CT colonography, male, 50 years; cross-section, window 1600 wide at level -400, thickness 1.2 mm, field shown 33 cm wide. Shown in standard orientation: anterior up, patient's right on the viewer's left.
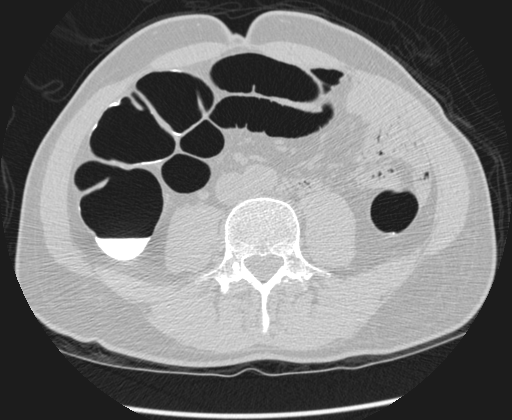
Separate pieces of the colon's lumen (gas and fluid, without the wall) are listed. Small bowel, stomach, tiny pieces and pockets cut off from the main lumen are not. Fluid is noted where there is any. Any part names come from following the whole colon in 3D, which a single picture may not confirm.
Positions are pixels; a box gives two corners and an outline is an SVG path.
Patient supine (face up): fluid settles along the back wall.
Level: at the iliac crests. 4 separate pieces of colon lumen.
1. Ascending colon, on the patient's right: x1=75 y1=162 x2=162 y2=259; 4.3 cm wide; 15% of it is fluid, contrast-tagged, about 1240 HU, up to 16 mm deep, fluid at x1=96 y1=236 x2=148 y2=259.
2. Transverse colon, on the patient's right: outline M133 94L145 105L159 127L172 138V152L161 158L136 162L97 155L90 141L108 109L119 106L122 99L127 98L137 110H144Z; 3.5 cm wide; gas-filled; some tagged residue lies along the wall.
3. Transverse colon, on the patient's right: outline M156 72L187 74L200 80L211 92L212 101L207 109L199 92H196L200 117L180 132L160 115L137 87L140 79Z; 3.0 cm wide.
4. Junction of the sigmoid and descending colon, on the patient's left: x1=371 y1=191 x2=417 y2=231; 2.5 cm wide.
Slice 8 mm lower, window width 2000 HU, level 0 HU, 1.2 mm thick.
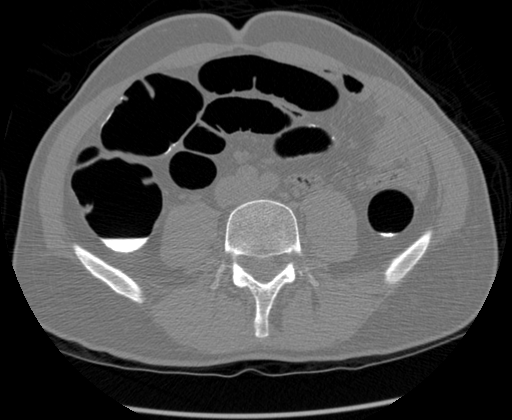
4 separate pieces of colon lumen.
1. Ascending colon, on the patient's right: x1=72 y1=158 x2=161 y2=251; 4.0 cm wide; about 10% fluid, tagged (1190 HU), up to 10 mm deep, fluid at x1=101 y1=236 x2=147 y2=251.
2. Cecum near the ascending colon, on the patient's right: x1=78 y1=147 x2=97 y2=161; 0.6 cm wide.
3. Transverse colon, on the patient's right: x1=101 y1=74 x2=202 y2=155; 3.7 cm wide; gas-filled; some tagged residue lies along the wall.
4. Junction of the sigmoid and descending colon, on the patient's left: x1=368 y1=190 x2=412 y2=231; 2.6 cm wide; gas, with bright residue at its wall.
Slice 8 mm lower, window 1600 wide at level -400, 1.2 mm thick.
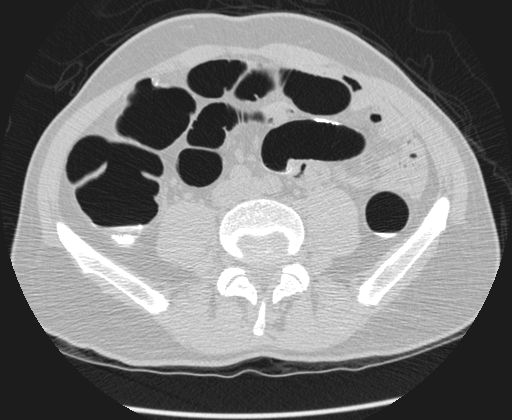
3 separate pieces of colon lumen.
1. Stretch from the ascending colon to the cecum, on the patient's right: outline M88 136L144 150L156 155L161 163L159 175L140 171L144 178L158 185L152 195L157 210L143 228L128 234L136 235L131 243L114 241L112 236L119 234L95 223L76 196L78 189L105 172L108 162L105 160L75 181L68 177L69 155Z; 4.2 cm wide; about 5% fluid, tagged bright, near 420 HU, up to 14 mm deep, fluid at x1=104 y1=224 x2=145 y2=244.
2. Transverse colon, on the patient's right: outline M145 79H150L153 89H182L194 101V110L188 113L184 130L159 149L122 134L117 126L132 103L130 99L137 91V84Z; 3.7 cm wide.
3. Junction of the sigmoid and descending colon, on the patient's left: x1=366 y1=192 x2=407 y2=231; 2.5 cm wide; gas-filled; some tagged residue lies along the wall.